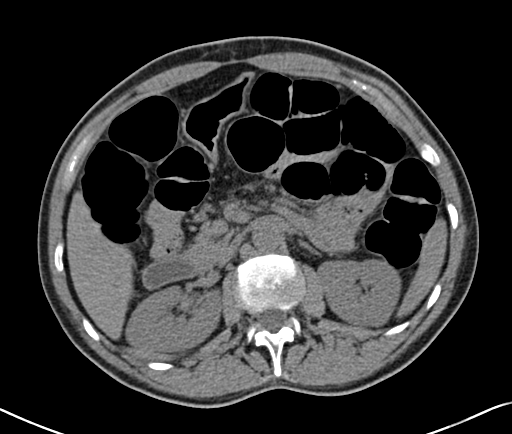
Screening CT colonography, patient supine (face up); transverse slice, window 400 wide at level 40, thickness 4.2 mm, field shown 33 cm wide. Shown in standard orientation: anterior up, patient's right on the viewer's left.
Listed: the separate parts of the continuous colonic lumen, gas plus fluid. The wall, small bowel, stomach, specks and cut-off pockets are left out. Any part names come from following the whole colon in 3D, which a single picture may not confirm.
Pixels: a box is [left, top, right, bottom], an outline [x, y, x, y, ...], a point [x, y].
Height: about 10 cm above the iliac crests. The open lumen of the colon shows in 5 places.
Loop of colon, on the patient's right, at [83, 143, 144, 240]: 3.2 cm wide, gas-filled, no fluid. Loop of colon, on the patient's right, at [110, 97, 176, 159]: 3.4 cm wide, filled with gas. Loop of colon, near the midline, at [228, 118, 282, 170]: 3.1 cm wide, gas-filled, no fluid. Loop of colon, on the patient's left, at outline [391, 199, 416, 207, 435, 209, 431, 223, 416, 234, 420, 242, 416, 257, 405, 265, 391, 261, 385, 253, 372, 249, 367, 241, 368, 231, 374, 224, 391, 224, 391, 220, 384, 213]: 2.4 cm wide, gas-filled, no fluid. Loop of colon, on the patient's left, at outline [408, 160, 418, 161, 435, 182, 439, 194, 436, 202, 422, 194, 400, 192, 393, 186, 397, 168, 400, 164]: 2.1 cm wide, filled with gas.